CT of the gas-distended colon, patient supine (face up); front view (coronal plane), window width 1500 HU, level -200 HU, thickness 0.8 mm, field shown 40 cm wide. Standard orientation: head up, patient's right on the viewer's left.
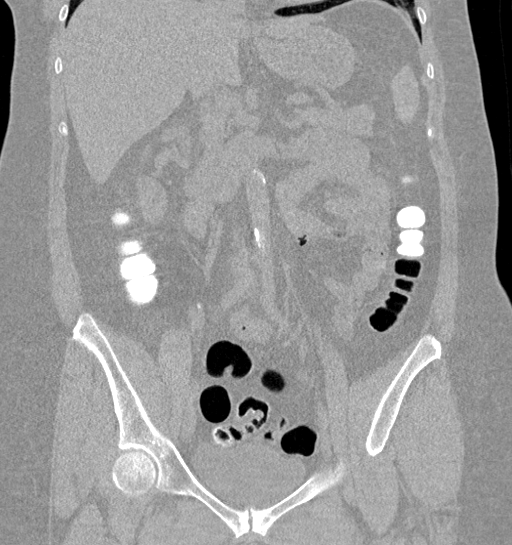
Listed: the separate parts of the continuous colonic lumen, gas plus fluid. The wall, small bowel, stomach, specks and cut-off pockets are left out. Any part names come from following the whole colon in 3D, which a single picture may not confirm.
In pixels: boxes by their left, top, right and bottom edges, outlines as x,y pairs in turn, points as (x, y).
Colon lumen: 10 pieces.
1. Ascending colon, on the patient's right: (l=113, t=213, r=128, b=223); 0.9 cm wide; filled with fluid, tagged bright, near 560 HU.
2. Ascending colon, on the patient's right: (l=120, t=254, r=156, b=302); 2.3 cm wide; filled with fluid, contrast-tagged, about 1530 HU.
3. Ascending colon, on the patient's right: (l=122, t=241, r=140, b=254); 0.9 cm wide; filled with fluid, tagged bright, near 770 HU.
4. Sigmoid colon, on the patient's right: (l=200, t=386, r=229, b=422); 2.2 cm wide; gas only.
5. Sigmoid colon, near the midline: (l=207, t=341, r=250, b=375); 2.0 cm wide; no fluid.
6. Sigmoid colon, near the midline: (l=263, t=373, r=282, b=389); 1.0 cm wide; gas-filled, no fluid.
7. Sigmoid colon, on the patient's left: (l=281, t=426, r=315, b=455); 2.0 cm wide; no fluid.
8. Sigmoid-descending junction, on the patient's left: outline (391,292,398,294,402,293,406,300,401,304,399,310,397,312,394,312,395,319,393,322,385,329,378,330,371,324,370,318,375,314,378,308,385,307,385,302,391,297); 1.5 cm wide; almost all gas.
9. Descending colon, on the patient's left: (l=396, t=206, r=424, b=276); 1.7 cm wide; 75% of it is fluid, tagged bright, near 970 HU, fluid at (l=397, t=206, r=424, b=257).
10. Descending colon near the sigmoid colon, on the patient's left: (l=396, t=280, r=411, b=290); 0.6 cm wide; gas-filled, no fluid.